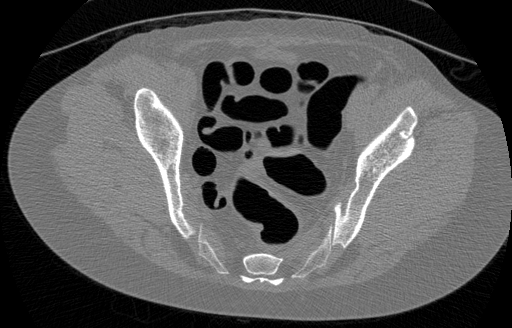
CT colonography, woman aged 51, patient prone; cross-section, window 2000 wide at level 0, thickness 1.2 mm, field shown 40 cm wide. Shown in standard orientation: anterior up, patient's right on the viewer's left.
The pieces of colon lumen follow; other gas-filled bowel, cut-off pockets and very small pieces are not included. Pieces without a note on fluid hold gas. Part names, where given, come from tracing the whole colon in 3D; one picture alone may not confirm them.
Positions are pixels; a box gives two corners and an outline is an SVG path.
The slice lies about 8 cm below the top of the iliac crests. The open lumen of the colon shows in 3 places.
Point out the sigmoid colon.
Sigmoid colon near the rectum, near the midline, outline M243 179L265 190L271 198L293 214L297 228L286 241H265L261 235L264 229L263 223L246 218L236 208L233 196L238 181Z, 2.6 cm wide; near the midline, x1=263 y1=154 x2=325 y2=194, 2.7 cm wide; on the patient's left, outline M347 76H355L357 81L339 112L340 128L326 146H316L310 142L308 136L309 101L313 94L328 81Z, 2.6 cm wide.